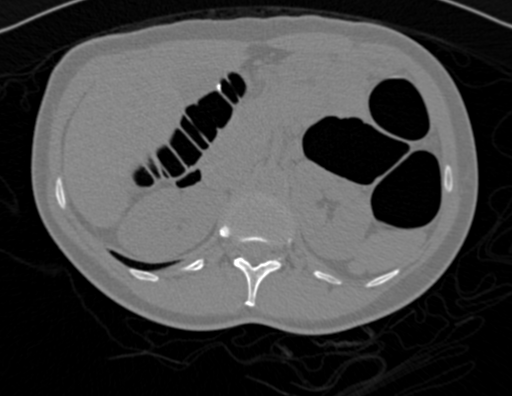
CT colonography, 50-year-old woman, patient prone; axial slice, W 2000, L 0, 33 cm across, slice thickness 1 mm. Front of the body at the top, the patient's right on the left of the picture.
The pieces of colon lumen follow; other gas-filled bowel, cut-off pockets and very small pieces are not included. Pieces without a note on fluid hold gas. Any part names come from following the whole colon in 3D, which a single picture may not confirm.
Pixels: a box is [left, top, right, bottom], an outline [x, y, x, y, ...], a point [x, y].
Level: about 11 cm above the iliac crests. The open lumen of the colon shows in 8 places.
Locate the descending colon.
On the patient's left, [371, 151, 440, 227], 3.9 cm wide.
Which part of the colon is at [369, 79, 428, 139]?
Transverse colon, 3.2 cm wide.
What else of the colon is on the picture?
Hepatic flexure, on the patient's right, [135, 169, 152, 185], 0.8 cm wide.
Hepatic flexure, on the patient's right, outline [164, 148, 167, 148, 171, 152, 183, 168, 183, 171, 179, 174, 172, 175, 160, 160, 158, 153, 161, 149], 0.9 cm wide.
Transverse colon running into the hepatic flexure, on the patient's right, outline [176, 130, 180, 131, 200, 153, 200, 155, 192, 164, 188, 165, 171, 144], 1.1 cm wide.
Transverse colon near the hepatic flexure, on the patient's right, outline [213, 92, 216, 92, 230, 106, 231, 111, 226, 122, 220, 127, 215, 127, 215, 134, 210, 141, 200, 130, 197, 131, 207, 145, 202, 148, 182, 126, 181, 122, 184, 117, 193, 126, 194, 123, 186, 109, 192, 105, 197, 106, 201, 99], 2.1 cm wide.
Transverse colon, near the midline, outline [230, 74, 238, 75, 244, 84, 244, 90, 242, 94, 239, 95, 237, 93, 235, 95, 237, 100, 235, 102, 232, 101, 222, 90, 223, 80, 228, 84, 231, 84, 231, 80, 229, 78], 0.9 cm wide.
Sigmoid colon, on the patient's left, [303, 117, 408, 183], 3.7 cm wide.